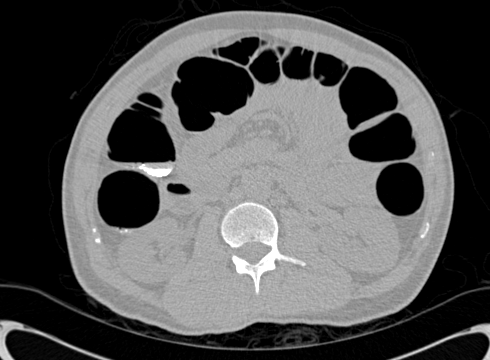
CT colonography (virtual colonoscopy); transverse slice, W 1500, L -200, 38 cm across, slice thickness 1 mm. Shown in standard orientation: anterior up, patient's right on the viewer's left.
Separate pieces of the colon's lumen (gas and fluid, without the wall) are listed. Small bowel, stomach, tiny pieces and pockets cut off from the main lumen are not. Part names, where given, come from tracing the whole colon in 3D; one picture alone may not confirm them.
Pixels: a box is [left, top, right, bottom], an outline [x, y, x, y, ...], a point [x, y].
Position: supine (face up), as the fluid layers on the posterior side.
The slice lies about 8 cm above the top of the iliac crests. The open lumen of the colon shows in 7 places.
| Part | Side | Place | Width | Content |
| --- | --- | --- | --- | --- |
| ascending colon | on the patient's right | [98, 171, 158, 227] | 4.4 cm | no fluid |
| transverse colon | on the patient's right | [108, 103, 174, 176] | 3.9 cm | 15% of it is fluid, tagged bright, near 730 HU, up to 13 mm deep, fluid at [136, 160, 174, 176] |
| transverse colon | on the patient's right | [138, 93, 161, 107] | 0.8 cm | no fluid |
| transverse colon | on the patient's right | [172, 57, 252, 130] | 4.1 cm | filled with gas |
| transverse colon | on the patient's left | [340, 67, 396, 128] | 3.7 cm | filled with gas |
| transverse colon | on the patient's left | [349, 114, 414, 161] | 3.0 cm | filled with gas |
| descending colon | on the patient's left | [377, 163, 422, 214] | 3.5 cm | filled with gas |